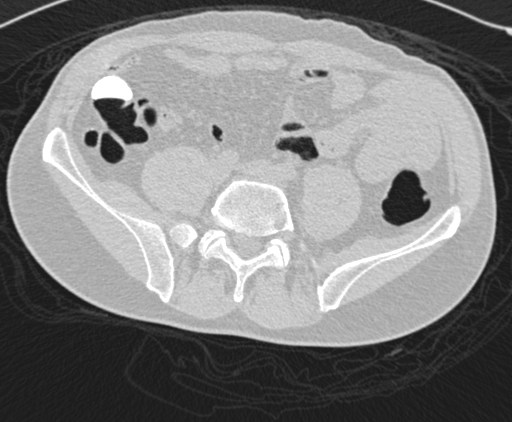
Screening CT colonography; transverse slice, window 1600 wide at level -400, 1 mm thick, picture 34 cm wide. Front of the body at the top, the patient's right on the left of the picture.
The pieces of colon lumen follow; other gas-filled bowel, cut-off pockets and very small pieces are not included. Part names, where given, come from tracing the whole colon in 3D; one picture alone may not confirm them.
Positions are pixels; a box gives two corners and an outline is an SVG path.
Patient prone: fluid settles along the anterior wall.
Height: about 4 cm below the top of the iliac crests. 5 separate pieces of colon lumen.
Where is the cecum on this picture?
On the patient's right, x1=85 y1=131 x2=96 y2=145, 0.8 cm wide, gas only; on the patient's right, outline M110 76L124 81L125 99L122 100L119 108L124 109L132 104L131 109L135 114L132 125L145 132L146 139L144 141L125 142L109 126L95 106L93 87L102 78Z, 2.2 cm wide, about 35% fluid, tagged bright, near 1420 HU, up to 17 mm deep, fluid at x1=93 y1=76 x2=125 y2=101; on the patient's right, x1=101 y1=134 x2=122 y2=162, 1.3 cm wide, gas only; on the patient's right, x1=145 y1=109 x2=154 y2=123, 0.6 cm wide, gas only.
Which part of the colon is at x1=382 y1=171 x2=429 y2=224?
Junction of the sigmoid and descending colon, 2.3 cm wide, filled with gas.